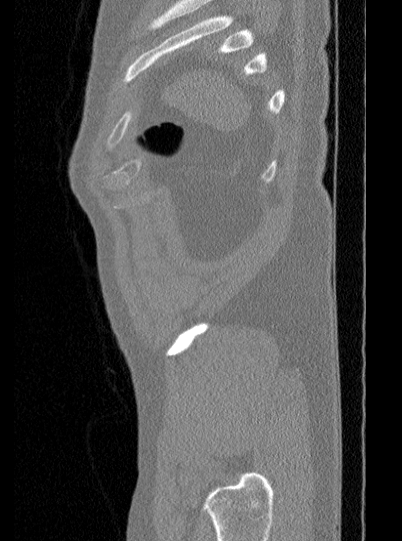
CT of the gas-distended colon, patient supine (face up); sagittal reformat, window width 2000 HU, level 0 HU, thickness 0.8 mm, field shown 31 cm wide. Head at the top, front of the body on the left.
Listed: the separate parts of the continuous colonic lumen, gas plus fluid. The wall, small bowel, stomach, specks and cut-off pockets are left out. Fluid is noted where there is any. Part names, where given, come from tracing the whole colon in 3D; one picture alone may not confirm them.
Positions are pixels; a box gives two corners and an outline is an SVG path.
The plane lies 14 cm left of the midline. Colon lumen: one piece.
1. Descending colon: x1=139 y1=123 x2=182 y2=154; 2.1 cm wide.